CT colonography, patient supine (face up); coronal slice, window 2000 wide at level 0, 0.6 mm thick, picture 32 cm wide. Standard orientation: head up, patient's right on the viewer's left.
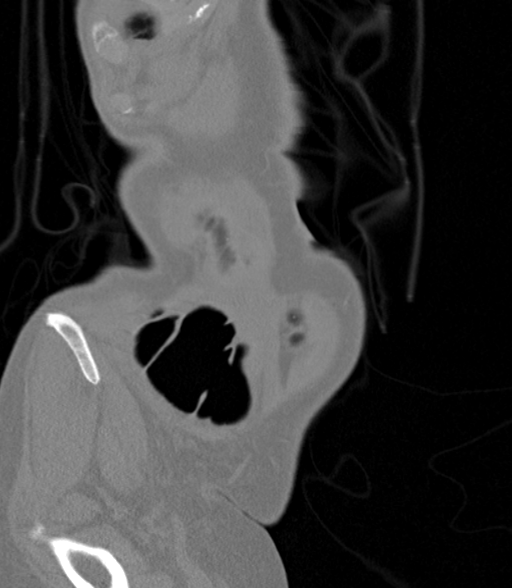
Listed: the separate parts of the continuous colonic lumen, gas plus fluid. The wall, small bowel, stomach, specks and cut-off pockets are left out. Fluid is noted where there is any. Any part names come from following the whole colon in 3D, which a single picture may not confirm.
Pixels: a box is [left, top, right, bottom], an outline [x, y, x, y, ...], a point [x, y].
2 separate pieces of colon lumen.
Cecum-ascending junction, on the patient's right, at outline [167, 318, 175, 318, 173, 319, 172, 331, 147, 362, 142, 364, 137, 356, 139, 334, 146, 325]: 1.5 cm wide. Cecum, on the patient's right, at outline [204, 307, 225, 316, 223, 324, 230, 324, 233, 329, 222, 350, 230, 348, 229, 365, 237, 348, 242, 348, 239, 368, 245, 379, 248, 404, 245, 413, 232, 422, 217, 423, 210, 415, 200, 417, 198, 411, 208, 395, 207, 388, 200, 393, 195, 408, 186, 411, 167, 399, 147, 372, 175, 340, 186, 316]: 3.7 cm wide.